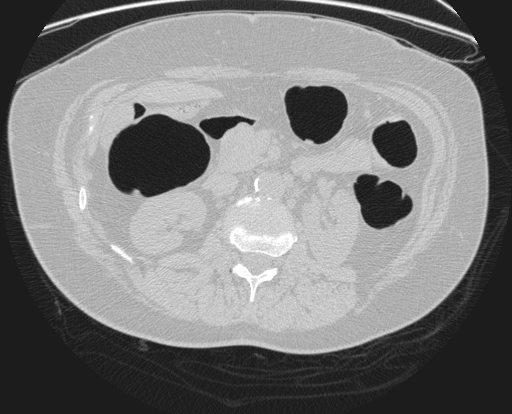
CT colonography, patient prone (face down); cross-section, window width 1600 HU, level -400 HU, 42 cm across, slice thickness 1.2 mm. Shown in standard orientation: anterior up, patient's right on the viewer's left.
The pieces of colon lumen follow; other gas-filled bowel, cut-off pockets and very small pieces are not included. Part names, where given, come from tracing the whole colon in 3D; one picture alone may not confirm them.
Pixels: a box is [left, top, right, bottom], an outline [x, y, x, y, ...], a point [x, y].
Height: about 6 cm above the top of the iliac crests. The open lumen of the colon shows in 4 places.
| Part | Side | Place | Width | Content |
| --- | --- | --- | --- | --- |
| ascending colon | on the patient's right | [109, 115, 209, 196] | 6.0 cm | filled with gas |
| transverse colon | on the patient's left | [285, 86, 346, 143] | 4.4 cm | filled with gas |
| descending colon | on the patient's left | [354, 175, 411, 227] | 3.3 cm | filled with gas |
| transverse colon | on the patient's left | [373, 121, 416, 166] | 3.1 cm | no fluid |